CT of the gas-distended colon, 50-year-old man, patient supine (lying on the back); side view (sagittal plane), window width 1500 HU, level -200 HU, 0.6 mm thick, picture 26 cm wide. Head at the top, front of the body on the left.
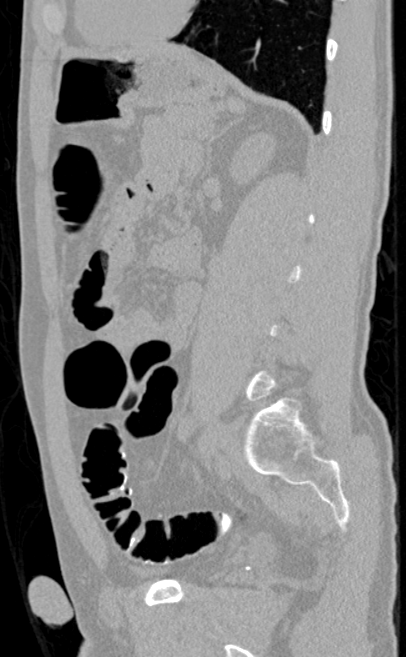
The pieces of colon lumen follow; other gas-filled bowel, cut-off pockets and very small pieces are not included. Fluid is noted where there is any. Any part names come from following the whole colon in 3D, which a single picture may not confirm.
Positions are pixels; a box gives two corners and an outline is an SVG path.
The plane lies 4 cm left of the midline. 7 separate pieces of colon lumen.
| Part | Place | Width | Content |
| --- | --- | --- | --- |
| transverse colon near the right colic (hepatic) flexure | x1=53 y1=145 x2=100 y2=223 | 2.7 cm | gas |
| transverse colon | x1=64 y1=341 x2=126 y2=407 | 3.9 cm | gas |
| sigmoid colon | x1=82 y1=425 x2=125 y2=497 | 2.1 cm | gas, with bright residue at its wall |
| sigmoid colon | outline M120 497L127 498L130 502L129 506L124 507L123 509L115 512L112 516L111 515L102 517L100 515V511L95 506L97 503L114 501Z | 1.0 cm | gas |
| sigmoid colon | outline M132 511L136 512L139 516V522L135 529L131 532L127 547L125 549L116 540L115 532L124 524Z | 0.9 cm | gas |
| sigmoid colon | outline M201 512H210L215 525L214 539L207 544L173 559L166 555L162 561L133 555V551L146 534L147 522L161 521L167 541L172 534L171 518L181 516L186 520L190 513Z | 2.1 cm | gas |
| sigmoid colon | x1=219 y1=515 x2=230 y2=531 | 0.7 cm | filled with fluid, tagged (710 HU) |